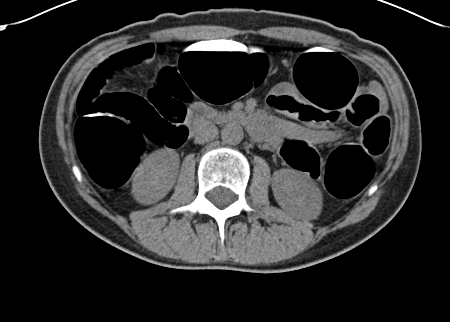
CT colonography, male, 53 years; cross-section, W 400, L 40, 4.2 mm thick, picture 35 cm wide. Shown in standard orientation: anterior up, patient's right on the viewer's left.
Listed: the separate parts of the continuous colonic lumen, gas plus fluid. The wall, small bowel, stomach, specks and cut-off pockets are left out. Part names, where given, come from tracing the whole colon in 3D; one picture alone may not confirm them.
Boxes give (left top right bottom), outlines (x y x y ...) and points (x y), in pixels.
Patient prone (face down): fluid settles along the anterior wall.
The slice lies about 8 cm above the top of the iliac crests. 4 separate pieces of colon lumen.
1. Ascending colon near the hepatic flexure, on the patient's right: (75 113 137 186); 4.2 cm wide; a little fluid, tagged bright, near 250 HU, up to 4 mm deep, fluid at (86 113 101 117).
2. Transverse colon, across the midline: (180 39 266 103); 4.8 cm wide; about 20% fluid, tagged bright, near 490 HU, up to 12 mm deep, fluid at (185 39 259 53).
3. Transverse colon, on the patient's left: (295 47 357 108); 4.1 cm wide; fluid fills about 5%, tagged bright, near 290 HU, up to 5 mm deep, fluid at (307 47 333 53).
4. Descending colon, on the patient's left: (325 146 373 197); 3.2 cm wide; gas-filled, no fluid.